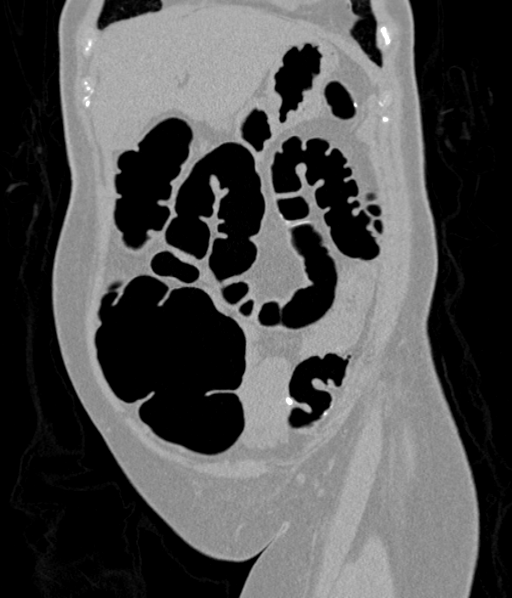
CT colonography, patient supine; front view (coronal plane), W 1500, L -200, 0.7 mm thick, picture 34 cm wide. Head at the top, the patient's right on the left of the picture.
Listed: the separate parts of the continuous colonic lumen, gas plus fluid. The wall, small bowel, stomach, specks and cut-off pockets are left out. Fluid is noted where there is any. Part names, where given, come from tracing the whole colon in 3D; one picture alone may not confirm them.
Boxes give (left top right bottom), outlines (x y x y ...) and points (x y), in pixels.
11 separate pieces of colon lumen.
| Part | Side | Place | Width | Content |
| --- | --- | --- | --- | --- |
| cecum near the ascending colon | on the patient's right | (96 276 244 454) | 6.4 cm | gas |
| transverse colon running into the right colic (hepatic) flexure | on the patient's right | outline (172 118 182 120 191 132 187 156 168 182 169 196 156 201 169 213 161 229 147 229 144 241 134 247 124 240 124 232 115 219 117 199 122 197 116 186 116 177 122 172 119 158 128 151 138 152 146 135) | 3.2 cm | gas |
| transverse colon | on the patient's right | outline (163 252 168 252 181 263 195 267 198 271 196 279 186 282 176 276 157 274 152 268 152 260 155 255) | 1.6 cm | gas |
| transverse colon | near the midline | outline (224 143 235 143 250 153 259 179 263 213 258 230 247 237 255 248 254 259 247 269 220 280 209 264 215 239 228 237 218 230 225 223 218 213 221 199 230 190 221 187 215 174 208 177 213 194 212 212 208 217 197 216 209 232 202 257 169 243 166 231 178 217 175 207 181 186 199 160) | 2.7 cm | gas |
| transverse colon | near the midline | (223 282 247 303) | 1.1 cm | gas |
| transverse colon | near the midline | (240 300 252 314) | 0.6 cm | gas |
| transverse colon | on the patient's left | outline (288 221 309 222 311 230 320 237 319 246 326 249 333 263 336 277 329 307 316 320 298 327 287 326 280 319 275 324 266 325 259 319 263 305 268 303 277 305 281 318 282 310 298 290 314 285 306 270 304 256 294 246 291 227 285 224) | 2.1 cm | fluid fills about 5%, about 150 HU, fluid at (285 221 310 230) |
| transverse colon | on the patient's left | outline (294 136 302 151 307 149 309 140 318 139 328 145 323 152 326 157 337 150 345 159 342 167 350 169 350 174 342 180 353 180 357 188 356 195 348 196 346 202 358 203 350 210 352 216 362 210 367 216 364 228 378 248 374 257 351 257 337 246 324 217 331 207 320 207 316 198 316 191 325 180 319 178 313 184 308 183 305 162 294 167 298 189 275 190 272 167 276 153 281 154 283 143) | 2.2 cm | gas |
| transverse colon | on the patient's left | (278 197 307 219) | 1.4 cm | gas |
| sigmoid colon | on the patient's left | outline (327 354 336 355 343 361 347 360 340 384 337 386 330 377 326 379 326 383 319 377 313 377 310 380 311 386 329 395 328 406 315 420 293 426 289 418 295 408 309 414 313 411 306 401 298 401 290 394 289 385 294 371 300 363 310 357 317 356 322 360) | 1.5 cm | gas-filled; some tagged residue lies along the wall |
| left colic (splenic) flexure running into the transverse colon | on the patient's left | (325 83 353 118) | 1.4 cm | gas |